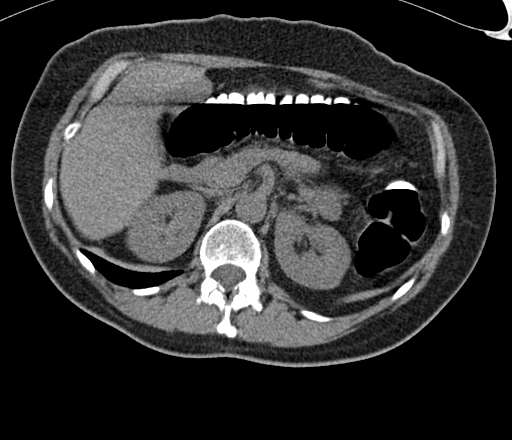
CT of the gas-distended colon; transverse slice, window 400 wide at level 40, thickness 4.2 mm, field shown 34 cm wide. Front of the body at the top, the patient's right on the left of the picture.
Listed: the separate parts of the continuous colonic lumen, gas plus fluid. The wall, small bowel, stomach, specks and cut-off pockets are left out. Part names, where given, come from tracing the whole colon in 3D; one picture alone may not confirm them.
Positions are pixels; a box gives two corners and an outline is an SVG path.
Position: prone (lying on the front), as the fluid layers on the anterior side.
Height: about 13 cm above the iliac crests. Colon lumen: 3 pieces.
1. Transverse colon near the right colic (hepatic) flexure, across the midline: x1=172 y1=93 x2=385 y2=156; 3.1 cm wide; about 15% fluid, tagged (430 HU), up to 10 mm deep, fluid at x1=198 y1=93 x2=351 y2=107.
2. Splenic flexure, on the patient's left: x1=358 y1=223 x2=407 y2=272; 2.5 cm wide; filled with gas.
3. Splenic flexure, on the patient's left: outline M396 182H405L414 188L417 208L423 222L421 232L414 239L395 223L397 214L389 204L383 205L381 216L373 214L370 210L371 200L374 197L381 199L386 192V188Z; 1.9 cm wide; fluid fills about 15%, tagged bright, near 670 HU, up to 7 mm deep, fluid at x1=386 y1=182 x2=414 y2=191.
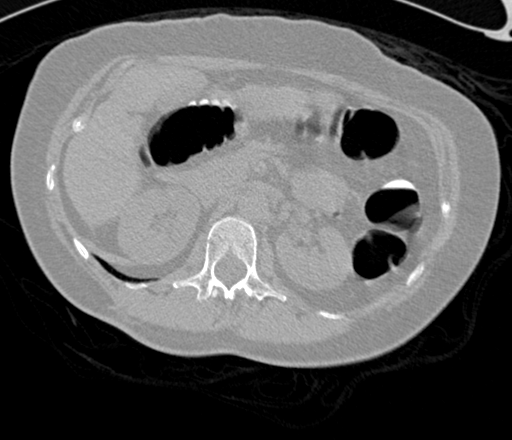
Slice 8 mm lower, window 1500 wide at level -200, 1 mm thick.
The open lumen of the colon shows in 4 places.
1. Transverse colon running into the right colic (hepatic) flexure, on the patient's right: outline M203 99L227 100L233 105V131L228 136L224 134L222 141L212 147L208 148L204 143L201 150L189 154L183 161L175 163L169 160L164 165L157 163L150 148L153 135L160 131L163 122L172 114L186 108L191 101Z; 2.9 cm wide; 10% of it is fluid, tagged bright, near 280 HU, up to 7 mm deep, fluid at x1=188 y1=99 x2=233 y2=109.
2. Transverse colon, on the patient's left: x1=341 y1=110 x2=397 y2=157; 2.8 cm wide; gas only.
3. Descending colon running into the splenic flexure, on the patient's left: x1=354 y1=233 x2=405 y2=278; 2.2 cm wide; no fluid.
4. Splenic flexure, on the patient's left: outline M396 180L410 183L416 193L417 200L388 218L390 221L395 220L397 222H391L388 219L377 222L372 221L366 213L365 207L368 199L373 194L381 191L384 185Z; 2.0 cm wide; 15% of it is fluid, tagged (700 HU), up to 7 mm deep, fluid at x1=382 y1=180 x2=413 y2=190.
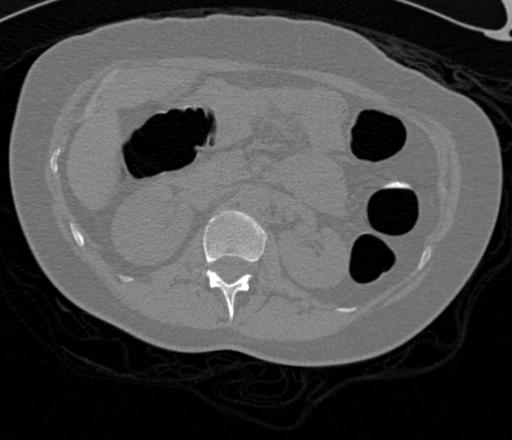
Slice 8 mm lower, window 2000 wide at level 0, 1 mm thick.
The open lumen of the colon shows in 4 places.
1. Right colic (hepatic) flexure, on the patient's right: outline M185 104L200 105L204 117L208 119L210 115L212 118L202 144L193 146L192 160L175 169L134 176L124 156V146L133 133L153 116L177 110Z; 3.7 cm wide; under 5% fluid, up to 4 mm deep, fluid at x1=180 y1=104 x2=198 y2=109.
2. Descending colon running into the splenic flexure, on the patient's left: x1=350 y1=235 x2=394 y2=282; 2.5 cm wide; filled with gas.
3. Transverse colon, on the patient's left: x1=351 y1=110 x2=405 y2=160; 3.1 cm wide; no fluid.
4. Splenic flexure, on the patient's left: x1=368 y1=182 x2=417 y2=234; 3.2 cm wide; fluid fills about 10%, tagged bright, near 710 HU, up to 5 mm deep, fluid at x1=383 y1=182 x2=409 y2=189.